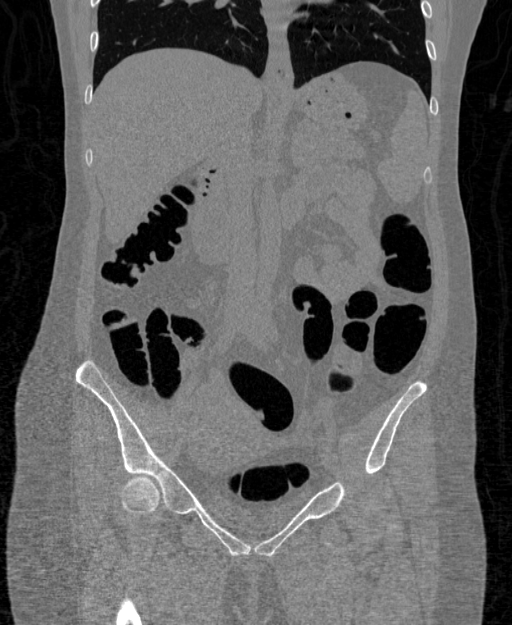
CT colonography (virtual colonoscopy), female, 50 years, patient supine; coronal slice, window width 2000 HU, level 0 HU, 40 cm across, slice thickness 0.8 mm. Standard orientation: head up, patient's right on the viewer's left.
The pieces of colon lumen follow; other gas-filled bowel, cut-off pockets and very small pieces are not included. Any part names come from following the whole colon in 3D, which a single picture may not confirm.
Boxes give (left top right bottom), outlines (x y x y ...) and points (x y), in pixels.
7 separate pieces of colon lumen.
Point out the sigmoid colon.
Sigmoid colon near the rectum, near the midline, outline (235 364 244 364 263 371 286 389 291 398 292 417 284 428 268 428 263 423 265 419 263 409 253 408 239 395 230 377 230 371), 2.8 cm wide, gas only; near the midline, (231 475 239 491), 0.7 cm wide, gas-filled, no fluid; near the midline, (241 464 308 500), 2.5 cm wide, no fluid.
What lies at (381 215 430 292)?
Descending colon, 2.7 cm wide, gas only.
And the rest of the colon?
Ascending colon, on the patient's right, outline (165 195 170 196 186 211 185 222 174 229 180 240 167 241 173 248 170 258 159 260 156 252 151 250 148 258 152 263 143 262 143 271 137 263 129 262 126 265 127 268 131 266 128 274 137 279 131 286 127 282 114 282 104 277 104 264 116 262 117 251 125 246 127 239 132 234 137 235 141 223 150 222 148 214 161 215 154 206 168 208 161 201), 2.2 cm wide, gas-filled, no fluid.
Ascending colon, on the patient's right, (172 186 193 204), 1.0 cm wide, gas only.
Sigmoid-descending junction, on the patient's left, (374 305 425 373), 3.7 cm wide, gas only.